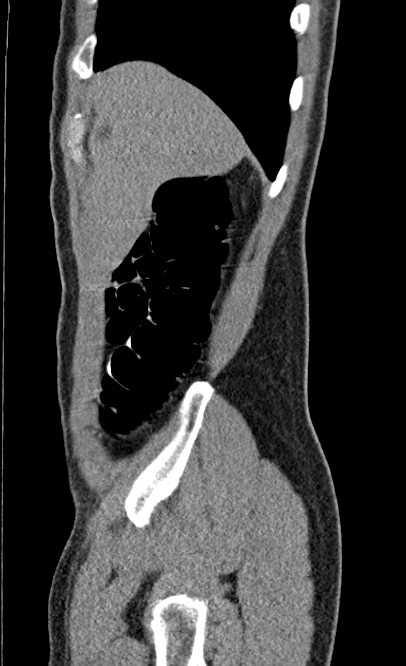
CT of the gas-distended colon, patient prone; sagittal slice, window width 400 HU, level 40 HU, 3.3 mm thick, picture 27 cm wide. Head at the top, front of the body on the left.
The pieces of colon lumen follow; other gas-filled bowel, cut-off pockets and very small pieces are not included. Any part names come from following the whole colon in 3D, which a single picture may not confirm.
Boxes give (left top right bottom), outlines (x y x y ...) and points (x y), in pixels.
The plane lies 12 cm right of the midline. Colon lumen: one piece.
1. Hepatic flexure running into the ascending colon: outline (215 177 226 190 217 201 228 202 230 218 224 226 218 221 211 226 223 231 218 242 224 249 205 310 205 333 190 343 197 354 174 374 172 387 137 422 128 421 121 407 103 399 110 394 101 390 107 378 136 394 113 372 113 357 126 348 142 362 132 338 138 328 152 336 146 321 161 326 152 300 164 290 177 297 172 288 196 289 172 283 196 271 169 276 170 267 163 268 181 255 161 260 153 248 152 228 162 224 158 216 179 197 156 209 155 198 169 182); 3.4 cm wide; gas-filled; some tagged residue lies along the wall.